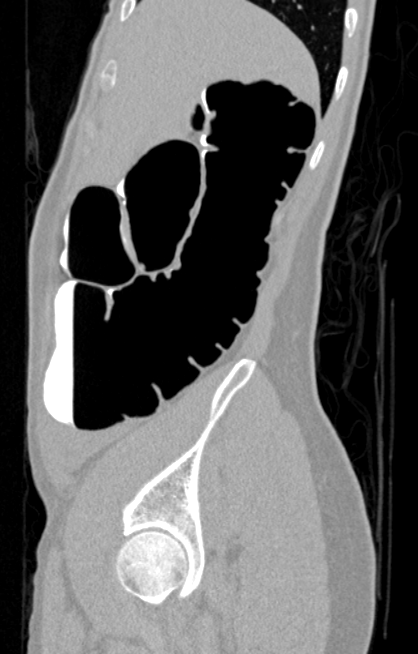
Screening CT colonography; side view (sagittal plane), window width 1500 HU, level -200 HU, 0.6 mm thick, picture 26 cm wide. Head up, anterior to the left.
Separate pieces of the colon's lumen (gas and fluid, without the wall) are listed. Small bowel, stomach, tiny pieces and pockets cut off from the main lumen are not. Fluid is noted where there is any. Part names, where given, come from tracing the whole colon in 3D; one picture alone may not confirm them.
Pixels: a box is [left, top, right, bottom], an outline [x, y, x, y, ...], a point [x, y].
The fluid lies against the anterior wall of the bowel, so the patient is prone (face down).
The plane lies 9 cm right of the midline. 4 separate pieces of colon lumen.
| Part | Place | Width | Content |
| --- | --- | --- | --- |
| loop of colon | outline [224, 81, 282, 86, 295, 98, 289, 107, 301, 102, 314, 115, 307, 147, 285, 149, 303, 153, 304, 160, 290, 187, 280, 181, 285, 194, 273, 201, 252, 314, 244, 323, 232, 317, 239, 329, 227, 348, 214, 343, 220, 354, 208, 365, 187, 356, 198, 374, 174, 395, 164, 397, 152, 381, 153, 412, 121, 413, 120, 421, 100, 428, 58, 421, 44, 402, 56, 346, 57, 292, 67, 282, 99, 288, 106, 322, 114, 291, 140, 275, 152, 282, 161, 273, 170, 279, 182, 267, 181, 253, 207, 190, 201, 153, 220, 149, 201, 143, 217, 115, 208, 105, 207, 89] | 6.0 cm | fluid fills about 10%, tagged (1060 HU), up to 21 mm deep, fluid at [201, 134, 207, 145] and [44, 282, 77, 427] |
| loop of colon | [60, 187, 134, 285] | 3.5 cm | 5% of it is fluid, tagged (640 HU), up to 7 mm deep, fluid at [60, 214, 70, 272] |
| loop of colon | [117, 141, 199, 271] | 4.3 cm | a little fluid, contrast-tagged, about 840 HU, up to 6 mm deep, fluid at [117, 180, 126, 197] |
| loop of colon | [193, 106, 203, 128] | 0.6 cm | gas |